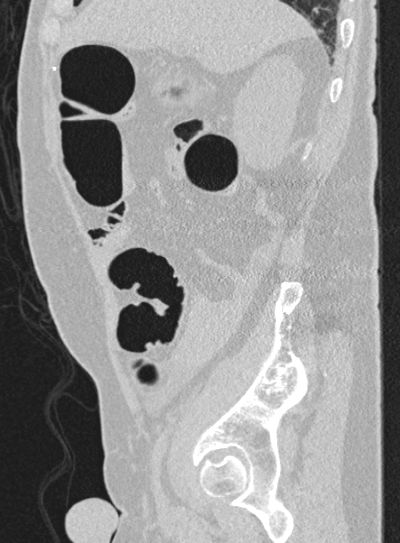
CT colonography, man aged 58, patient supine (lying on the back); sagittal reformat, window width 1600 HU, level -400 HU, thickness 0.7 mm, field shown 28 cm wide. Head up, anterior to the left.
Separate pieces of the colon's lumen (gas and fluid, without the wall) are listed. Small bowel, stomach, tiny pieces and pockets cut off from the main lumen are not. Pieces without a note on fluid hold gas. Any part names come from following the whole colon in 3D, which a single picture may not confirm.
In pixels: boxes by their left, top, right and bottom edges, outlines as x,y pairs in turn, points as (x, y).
The plane lies 8 cm right of the midline. Colon lumen: 6 pieces.
Transverse colon near the hepatic flexure at (l=60, t=45, r=134, b=113): 4.3 cm wide. Transverse colon at (l=60, t=103, r=81, b=116): 0.8 cm wide. Transverse colon at (l=61, t=120, r=121, b=205): 4.1 cm wide. Sigmoid colon at outline (136,248,163,257,172,268,175,285,182,288,173,336,164,342,158,338,147,341,142,351,121,346,117,336,120,313,128,305,138,306,144,302,157,315,164,316,170,306,158,297,140,294,141,284,137,281,121,288,113,283,109,274,112,261): 2.7 cm wide. Sigmoid colon at (l=138, t=366, r=155, b=382): 1.1 cm wide. Cecum at (l=185, t=135, r=244, b=190): 3.7 cm wide, a trace of fluid.